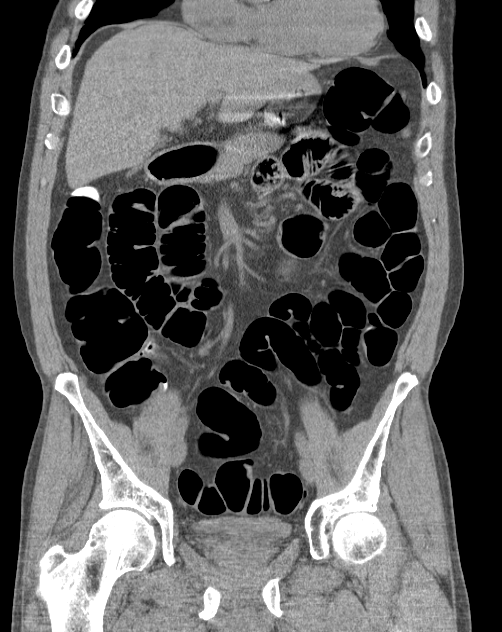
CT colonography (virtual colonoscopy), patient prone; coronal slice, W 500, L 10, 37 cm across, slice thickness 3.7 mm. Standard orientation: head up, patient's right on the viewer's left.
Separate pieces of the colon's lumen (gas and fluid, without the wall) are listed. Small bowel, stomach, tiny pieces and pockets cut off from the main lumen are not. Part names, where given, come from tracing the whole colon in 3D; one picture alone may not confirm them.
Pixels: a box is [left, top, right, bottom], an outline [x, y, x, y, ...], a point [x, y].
The open lumen of the colon shows in 12 places.
1. Transverse colon near the hepatic flexure, on the patient's right: [52, 209, 100, 291]; 2.7 cm wide; no fluid.
2. Upper cecum or lowest ascending colon, on the patient's right: outline [113, 290, 132, 306, 130, 312, 114, 319, 124, 326, 138, 317, 143, 322, 146, 335, 136, 351, 109, 360, 103, 370, 94, 371, 81, 354, 82, 347, 89, 345, 88, 341, 78, 338, 73, 331, 75, 325, 86, 319, 88, 312, 70, 319, 67, 306, 77, 298, 108, 298]; 2.9 cm wide; filled with gas.
3. Transverse colon running into the hepatic flexure, on the patient's right: [68, 198, 97, 208]; 0.7 cm wide; gas-filled; some tagged residue lies along the wall.
4. Cecum, on the patient's right: outline [142, 359, 149, 361, 148, 371, 161, 374, 164, 381, 159, 380, 141, 399, 122, 406, 116, 405, 110, 395, 113, 390, 112, 387, 110, 385, 107, 387, 109, 377, 127, 363, 138, 362]; 2.7 cm wide; no fluid.
5. Sigmoid colon, near the midline: [197, 388, 259, 454]; 2.7 cm wide; filled with gas.
6. Sigmoid colon, near the midline: [216, 462, 248, 510]; 2.0 cm wide; filled with gas.
7. Sigmoid colon, near the midline: [248, 481, 259, 512]; 0.8 cm wide; gas-filled, no fluid.
8. Sigmoid colon, on the patient's left: [272, 475, 300, 512]; 2.0 cm wide; gas only.
9. Splenic flexure, on the patient's left: outline [353, 68, 373, 73, 391, 88, 371, 113, 364, 109, 358, 111, 361, 119, 368, 121, 361, 129, 332, 123, 325, 114, 325, 99, 331, 88, 336, 90, 338, 87, 335, 82, 337, 75]; 3.0 cm wide; filled with gas.
10. Transverse colon near the splenic flexure, on the patient's left: [333, 128, 355, 142]; 0.7 cm wide; gas only.
11. Junction of the sigmoid and descending colon, on the patient's left: [367, 329, 395, 364]; 1.9 cm wide; gas-filled, no fluid.
12. Descending colon running into the splenic flexure, on the patient's left: outline [397, 96, 401, 102, 401, 105, 406, 109, 406, 122, 394, 131, 391, 131, 390, 129, 383, 129, 374, 125, 376, 119, 381, 112]; 1.8 cm wide; filled with gas.